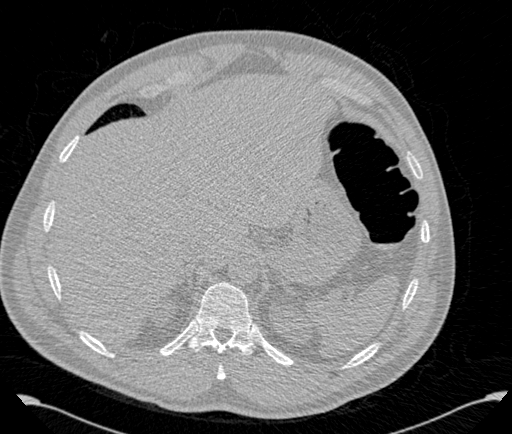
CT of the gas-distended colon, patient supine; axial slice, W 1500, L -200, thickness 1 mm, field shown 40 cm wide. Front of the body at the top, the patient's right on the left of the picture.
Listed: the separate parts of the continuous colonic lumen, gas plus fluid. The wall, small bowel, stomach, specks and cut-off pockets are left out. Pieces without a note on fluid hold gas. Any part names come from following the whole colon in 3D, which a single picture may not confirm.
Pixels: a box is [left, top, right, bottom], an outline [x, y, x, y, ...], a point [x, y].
Height: about 17 cm above the iliac crests. The open lumen of the colon shows in one place.
1. Left colic (splenic) flexure running into the transverse colon, on the patient's left: outline [344, 122, 372, 129, 373, 138, 382, 140, 398, 160, 384, 170, 397, 168, 409, 183, 398, 194, 411, 190, 417, 194, 416, 206, 406, 212, 408, 217, 413, 216, 413, 225, 400, 240, 390, 241, 387, 247, 379, 247, 371, 239, 360, 211, 353, 207, 337, 175, 333, 159, 341, 148, 332, 150, 329, 136]; 3.8 cm wide; under 5% fluid, up to 5 mm deep, fluid at [376, 242, 389, 247].